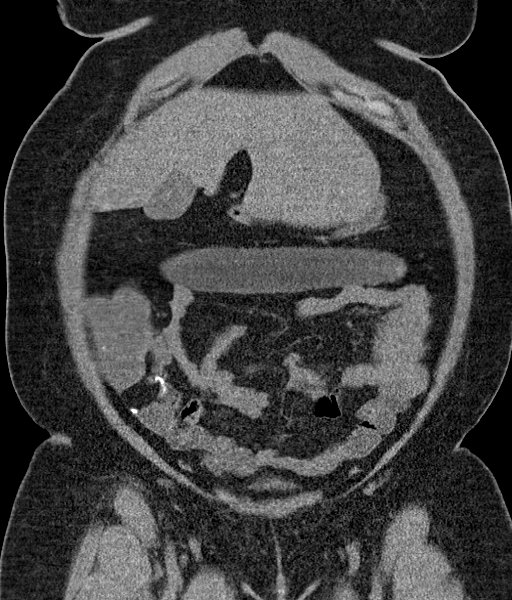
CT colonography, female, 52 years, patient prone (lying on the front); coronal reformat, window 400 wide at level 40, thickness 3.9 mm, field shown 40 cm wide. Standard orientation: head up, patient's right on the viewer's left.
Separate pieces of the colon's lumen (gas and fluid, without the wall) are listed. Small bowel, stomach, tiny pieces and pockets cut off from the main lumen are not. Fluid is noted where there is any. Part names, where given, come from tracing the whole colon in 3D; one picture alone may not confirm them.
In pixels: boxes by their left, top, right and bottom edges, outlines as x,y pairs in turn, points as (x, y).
The open lumen of the colon shows in 2 places.
1. Cecum, on the patient's right: (l=83, t=287, r=149, b=386); 4.3 cm wide; fluid-filled, almost no gas, not tagged, about 40 HU.
2. Transverse colon, across the midline: (l=160, t=246, r=405, b=294); 3.6 cm wide; filled with fluid, untagged (10 HU).